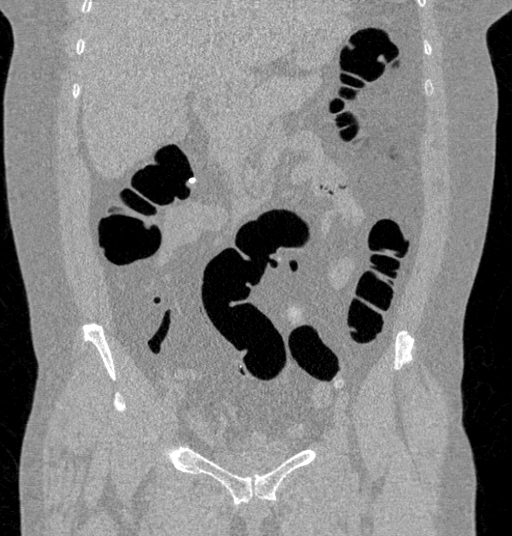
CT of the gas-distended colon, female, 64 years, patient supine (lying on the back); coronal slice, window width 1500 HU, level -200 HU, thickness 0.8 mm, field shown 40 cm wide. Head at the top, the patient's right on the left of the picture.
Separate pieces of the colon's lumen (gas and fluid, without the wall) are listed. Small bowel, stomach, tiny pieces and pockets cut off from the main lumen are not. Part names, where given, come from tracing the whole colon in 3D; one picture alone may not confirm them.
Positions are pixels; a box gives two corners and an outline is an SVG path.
15 separate pieces of colon lumen.
Loop of colon, on the patient's right, at x1=99 y1=215 x2=160 y2=264: 3.4 cm wide, filled with gas. Loop of colon, on the patient's right, at outline M126 189H128L154 207L155 212L153 214H144L131 207L124 200L121 194Z: 1.0 cm wide, gas-filled, no fluid. Loop of colon, on the patient's right, at outline M169 145H175L180 150L192 175L184 181L185 187L189 190L184 198L174 195L168 203L160 204L136 189L132 185V178L139 170L158 165L155 159L157 152Z: 2.8 cm wide, gas-filled; some tagged residue lies along the wall. Loop of colon, across the midline, at outline M272 210L294 214L305 224L307 235L300 245H280L269 253L268 258L276 265L267 261L256 283H244L249 289L247 296L227 304L231 308L250 304L281 337L283 365L273 376L262 378L254 375L245 363L248 348L238 349L214 325L205 308L202 289L208 263L224 250L233 249L243 260H251L236 245L237 233Z: 3.2 cm wide, no fluid. Loop of colon, on the patient's left, at outline M303 326L311 328L336 358L337 370L329 379L319 378L317 375L311 374L292 355L289 345L290 336L294 330Z: 2.4 cm wide, gas-filled, no fluid. Loop of colon, on the patient's left, at x1=330 y1=98 x2=343 y2=112: 0.8 cm wide, gas only. Loop of colon, on the patient's left, at x1=336 y1=113 x2=353 y2=127: 0.8 cm wide, gas only. Loop of colon, on the patient's left, at outline M368 29L381 30L397 50L395 56L388 61L383 53L376 57V61L384 65L381 73L372 80L347 71L340 62L342 50L346 48L351 51L356 47L351 42V36L358 31L362 32V30Z: 2.2 cm wide, no fluid. Loop of colon, on the patient's left, at x1=341 y1=74 x2=362 y2=86: 0.6 cm wide, gas only. Loop of colon, on the patient's left, at x1=341 y1=88 x2=354 y2=97: 0.6 cm wide, filled with gas. Loop of colon, on the patient's left, at x1=341 y1=124 x2=356 y2=139: 0.8 cm wide, gas only. Loop of colon, on the patient's left, at x1=348 y1=300 x2=382 y2=342: 1.9 cm wide, no fluid. Loop of colon, on the patient's left, at outline M366 272L372 274L377 280L385 283L391 289V298L389 299L386 309L377 306L356 293L358 283Z: 1.8 cm wide, filled with gas. Loop of colon, on the patient's left, at x1=369 y1=220 x2=407 y2=256: 2.1 cm wide, gas only. Loop of colon, on the patient's left, at outline M373 255L386 256L398 262L397 268L391 271L395 273L393 277L374 268L377 265L371 260V257Z: 1.3 cm wide, no fluid.